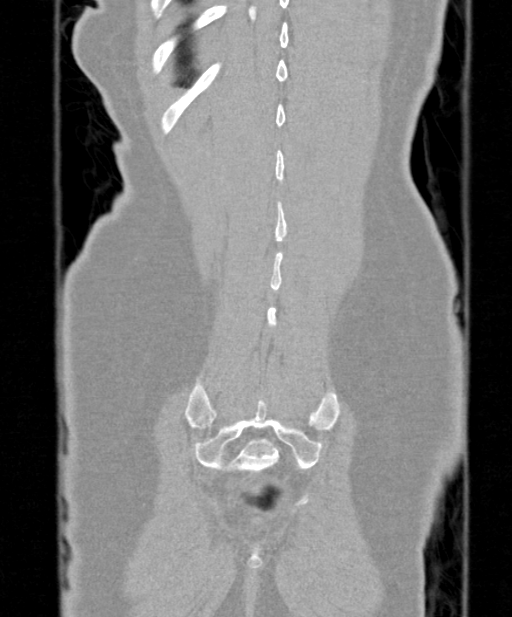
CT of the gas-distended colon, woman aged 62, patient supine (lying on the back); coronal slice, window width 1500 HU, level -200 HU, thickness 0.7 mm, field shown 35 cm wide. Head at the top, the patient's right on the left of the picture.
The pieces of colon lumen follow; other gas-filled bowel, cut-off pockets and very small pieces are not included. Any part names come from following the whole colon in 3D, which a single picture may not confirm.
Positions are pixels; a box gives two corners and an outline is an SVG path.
The open lumen of the colon shows in one place.
1. Upper rectum or lowest sigmoid colon, near the midline: x1=230 y1=488 x2=280 y2=501; 0.9 cm wide; part gas, part fluid.